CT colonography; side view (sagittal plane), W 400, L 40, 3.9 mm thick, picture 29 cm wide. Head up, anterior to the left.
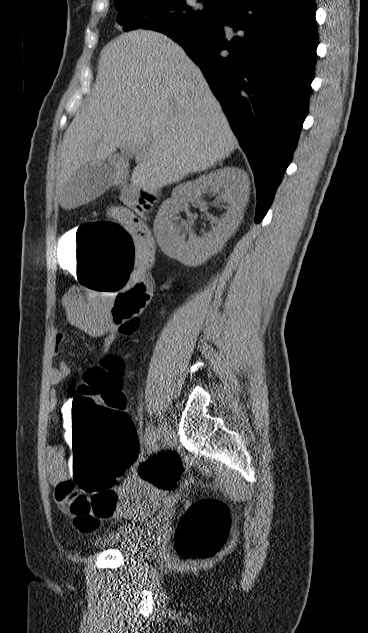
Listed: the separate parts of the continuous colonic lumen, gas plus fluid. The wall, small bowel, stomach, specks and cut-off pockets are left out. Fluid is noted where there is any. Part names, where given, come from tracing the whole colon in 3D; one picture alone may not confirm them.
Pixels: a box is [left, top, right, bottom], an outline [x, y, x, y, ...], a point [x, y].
The fluid lies against the anterior wall of the bowel, so the patient is prone.
The plane lies 5 cm right of the midline. 5 separate pieces of colon lumen.
1. Transverse colon near the hepatic flexure: [58, 222, 133, 290]; 4.5 cm wide; fluid fills about 20%, tagged (1220 HU), up to 19 mm deep, fluid at [58, 229, 81, 278].
2. Cecum: [63, 396, 136, 490]; 4.9 cm wide; about 10% fluid, tagged bright, near 900 HU, up to 9 mm deep, fluid at [63, 399, 73, 448] and [70, 461, 73, 473].
3. Cecum-ascending junction: [87, 369, 116, 388]; 1.4 cm wide.
4. Sigmoid colon: outline [167, 453, 172, 454, 176, 458, 179, 468, 171, 486, 168, 488, 160, 483, 155, 482, 154, 480, 152, 481, 146, 476, 145, 477, 140, 471, 140, 468, 145, 462, 154, 460, 157, 461, 163, 454, 166, 455]; 2.0 cm wide.
5. Rectum: [178, 501, 227, 555]; 3.4 cm wide.